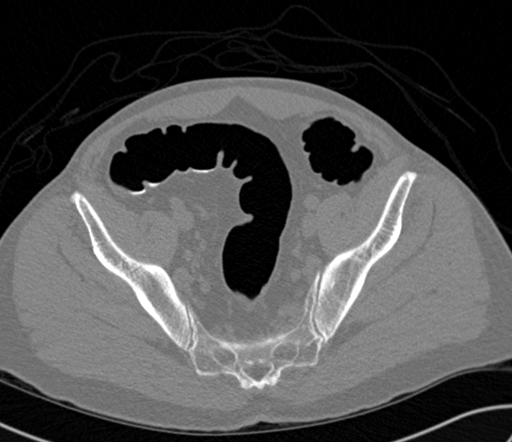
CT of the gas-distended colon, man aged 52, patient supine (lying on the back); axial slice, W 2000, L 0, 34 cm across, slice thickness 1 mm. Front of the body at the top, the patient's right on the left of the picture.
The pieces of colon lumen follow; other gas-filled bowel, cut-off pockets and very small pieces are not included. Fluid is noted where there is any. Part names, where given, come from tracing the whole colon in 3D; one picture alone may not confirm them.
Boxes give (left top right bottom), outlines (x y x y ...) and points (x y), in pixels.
The slice lies about 9 cm below the iliac crests. Colon lumen: 2 pieces.
1. Stretch from the rectum to the sigmoid colon, near the midline: outline (205 123 239 125 267 138 287 172 291 196 274 264 253 297 232 289 223 268 229 233 254 218 240 204 241 188 253 176 235 175 236 158 224 166 225 153 220 149 213 167 175 168 141 194 130 193 110 174 114 155 128 151 125 142 130 137 155 129 165 135 170 126 178 126 185 133 188 127); 3.5 cm wide; under 5% fluid, tagged bright, near 500 HU, fluid at (129 180 158 194).
2. Sigmoid colon, on the patient's left: outline (326 118 339 122 354 134 354 143 349 150 352 153 360 147 371 153 370 164 357 180 339 184 337 178 327 180 320 171 313 169 309 158 311 152 304 148 306 142 303 140 303 133 316 121); 2.8 cm wide.